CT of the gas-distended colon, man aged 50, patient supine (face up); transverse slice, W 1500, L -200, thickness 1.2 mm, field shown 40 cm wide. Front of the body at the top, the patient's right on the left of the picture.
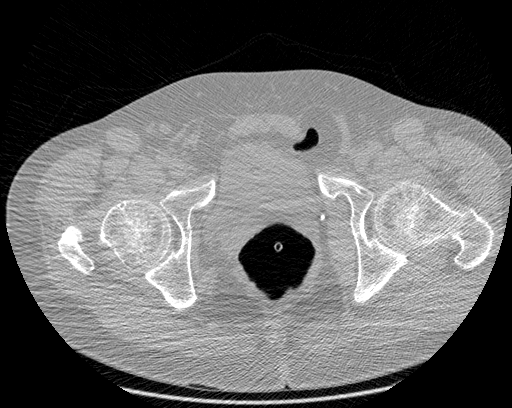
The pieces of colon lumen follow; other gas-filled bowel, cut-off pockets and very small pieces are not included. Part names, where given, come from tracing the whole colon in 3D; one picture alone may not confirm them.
Boxes give (left top right bottom), outlines (x y x y ...) and points (x y), in pixels.
The slice lies about 19 cm below the top of the iliac crests. The open lumen of the colon shows in one place.
Rectum, near the midline, at outline (275 225 288 227 309 240 313 254 301 281 295 287 288 285 279 297 271 298 271 294 257 286 256 280 249 276 239 260 239 254 256 235): 4.7 cm wide, no fluid.